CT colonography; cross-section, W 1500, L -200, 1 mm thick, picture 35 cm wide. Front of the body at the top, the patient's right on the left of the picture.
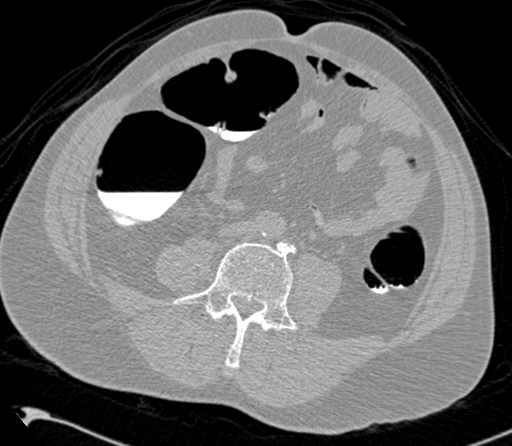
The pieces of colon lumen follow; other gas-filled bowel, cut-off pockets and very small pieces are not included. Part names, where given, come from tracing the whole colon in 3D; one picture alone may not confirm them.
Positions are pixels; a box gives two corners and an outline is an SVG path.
Patient supine: fluid settles along the posterior wall.
Level: about 1 cm above the iliac crests. 4 separate pieces of colon lumen.
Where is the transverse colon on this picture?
Across the midline, outline M243 50L265 51L280 57L292 64L297 77V87L285 101L266 114L264 110L258 112L265 122L255 133L239 140L226 139L207 125L166 106L161 93L165 83L212 59L224 64L223 79L227 84L235 81L238 75L230 67V59Z, 3.8 cm wide, 5% of it is fluid, contrast-tagged, about 1130 HU, fluid at x1=208 y1=122 x2=256 y2=140.
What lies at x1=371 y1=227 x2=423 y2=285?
Descending colon, 3.2 cm wide, filled with gas.
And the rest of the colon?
Ascending colon, on the patient's right, x1=97 y1=111 x2=204 y2=225, 6.2 cm wide, about 20% fluid, tagged bright, near 950 HU, up to 25 mm deep, fluid at x1=99 y1=189 x2=180 y2=225.
Descending colon, on the patient's left, x1=364 y1=269 x2=380 y2=287, 0.7 cm wide, gas only.
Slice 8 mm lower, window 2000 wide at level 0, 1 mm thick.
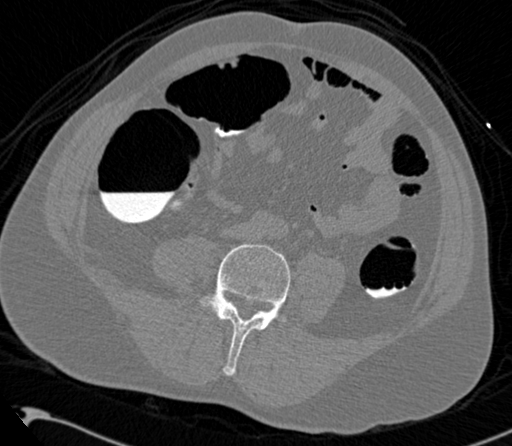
6 separate pieces of colon lumen.
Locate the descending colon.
On the patient's left, x1=360 y1=245 x2=415 y2=288, 2.6 cm wide, gas-filled; some tagged residue lies along the wall; on the patient's left, x1=390 y1=237 x2=410 y2=247, 0.6 cm wide, gas only.
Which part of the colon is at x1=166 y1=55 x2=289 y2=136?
Transverse colon, 4.2 cm wide, fluid fills about 5%, tagged bright, near 840 HU, fluid at x1=212 y1=121 x2=243 y2=136.
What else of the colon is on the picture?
Ascending colon, on the patient's right, x1=98 y1=109 x2=198 y2=222, 5.6 cm wide, about 20% fluid, tagged (980 HU), up to 23 mm deep, fluid at x1=101 y1=190 x2=173 y2=222.
Sigmoid colon, on the patient's left, x1=393 y1=135 x2=427 y2=175, 2.2 cm wide, gas only.
Junction of the sigmoid and descending colon, on the patient's left, x1=400 y1=184 x2=419 y2=195, 0.7 cm wide, gas-filled, no fluid.
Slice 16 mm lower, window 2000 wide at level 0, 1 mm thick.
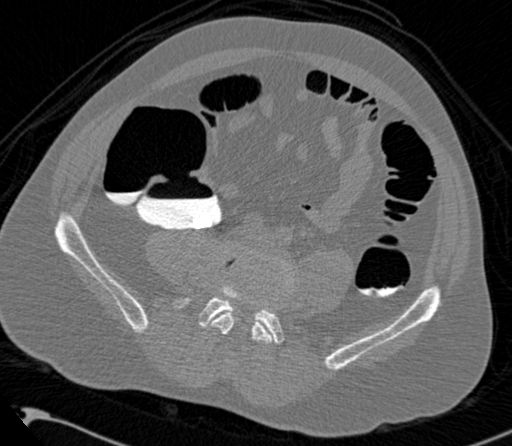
Colon lumen: 6 pieces.
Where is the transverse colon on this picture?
Near the midline, x1=200 y1=75 x2=259 y2=110, 2.0 cm wide, gas only.
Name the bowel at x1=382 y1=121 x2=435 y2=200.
Sigmoid colon near the descending colon, 2.6 cm wide, gas only.
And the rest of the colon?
Cecum near the ascending colon, on the patient's right, x1=104 y1=107 x2=215 y2=229, 4.5 cm wide, about 25% fluid, tagged bright, near 980 HU, up to 24 mm deep, fluid at x1=106 y1=189 x2=142 y2=205 and x1=144 y1=195 x2=215 y2=229.
Junction of the sigmoid and descending colon, on the patient's left, x1=356 y1=248 x2=409 y2=287, 2.5 cm wide, gas, with bright residue at its wall.
Junction of the sigmoid and descending colon, on the patient's left, x1=379 y1=236 x2=396 y2=244, 0.5 cm wide, gas-filled, no fluid.
Junction of the sigmoid and descending colon, on the patient's left, outline M387 200L411 205L416 209L412 213L398 211L396 213L404 217L403 219L398 220L392 218L385 213L392 211L386 205Z, 0.7 cm wide, no fluid.